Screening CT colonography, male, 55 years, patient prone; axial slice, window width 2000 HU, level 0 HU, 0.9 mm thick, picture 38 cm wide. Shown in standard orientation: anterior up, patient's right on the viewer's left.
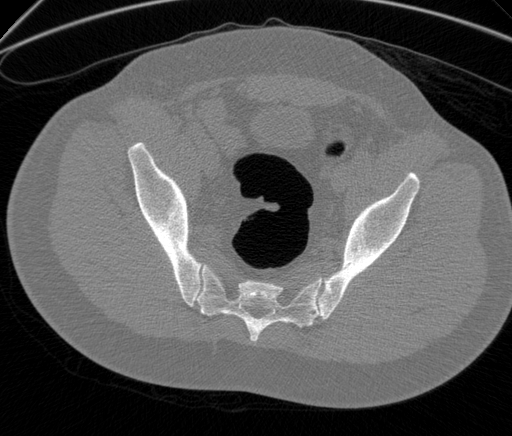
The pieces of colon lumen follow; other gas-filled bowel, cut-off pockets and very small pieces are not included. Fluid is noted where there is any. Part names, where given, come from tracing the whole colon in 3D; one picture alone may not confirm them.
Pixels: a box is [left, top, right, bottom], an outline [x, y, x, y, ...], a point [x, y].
Level: about 10 cm below the iliac crests. Colon lumen: one piece.
1. Upper rectum or lowest sigmoid colon, near the midline: [233, 154, 312, 267]; 4.0 cm wide.